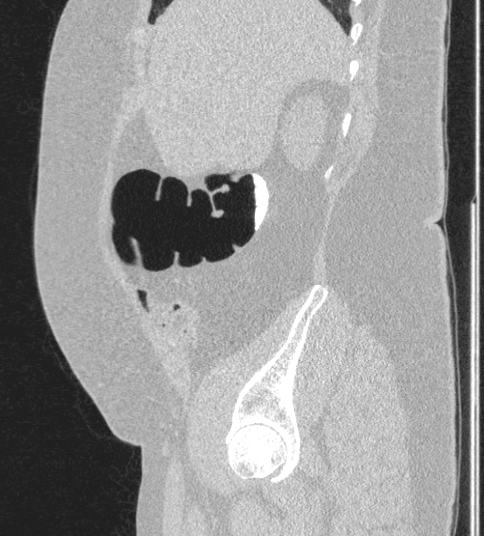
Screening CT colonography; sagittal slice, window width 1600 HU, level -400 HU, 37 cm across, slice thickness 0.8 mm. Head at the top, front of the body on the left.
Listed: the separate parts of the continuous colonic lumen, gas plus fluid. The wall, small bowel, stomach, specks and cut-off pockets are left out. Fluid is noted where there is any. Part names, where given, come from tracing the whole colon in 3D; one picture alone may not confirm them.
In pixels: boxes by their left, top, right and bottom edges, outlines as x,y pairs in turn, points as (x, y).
Position: supine, as the fluid layers on the posterior side.
The plane lies 9 cm right of the midline. One piece of colon lumen.
1. Loop of colon: (l=112, t=170, r=267, b=270); 4.2 cm wide; about 5% fluid, tagged (1080 HU), up to 14 mm deep, fluid at (l=250, t=174, r=267, b=229).